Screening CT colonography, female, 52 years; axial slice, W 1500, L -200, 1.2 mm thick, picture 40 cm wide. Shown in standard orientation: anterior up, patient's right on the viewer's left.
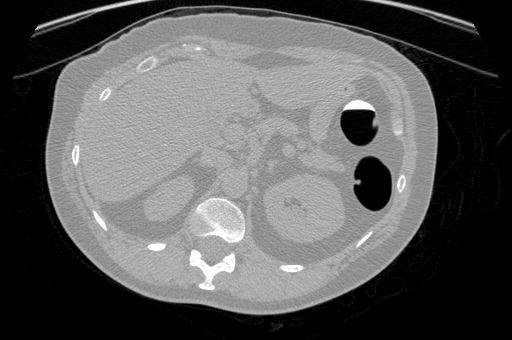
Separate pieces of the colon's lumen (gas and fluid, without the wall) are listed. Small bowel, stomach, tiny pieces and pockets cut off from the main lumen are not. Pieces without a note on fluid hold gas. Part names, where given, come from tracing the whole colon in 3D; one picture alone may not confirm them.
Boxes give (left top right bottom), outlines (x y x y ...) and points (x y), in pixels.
Patient prone: fluid settles along the anterior wall.
Level: about 13 cm above the iliac crests. The open lumen of the colon shows in 2 places.
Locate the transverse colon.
On the patient's left, (341 100 375 144), 2.4 cm wide, 20% of it is fluid, contrast-tagged, about 1310 HU, up to 9 mm deep, fluid at (343 100 373 111).
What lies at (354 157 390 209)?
Descending colon running into the splenic flexure, 2.5 cm wide.